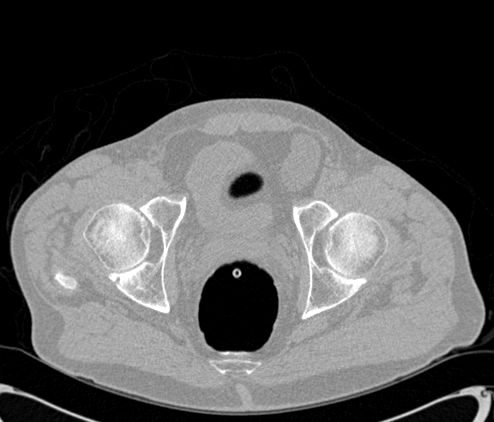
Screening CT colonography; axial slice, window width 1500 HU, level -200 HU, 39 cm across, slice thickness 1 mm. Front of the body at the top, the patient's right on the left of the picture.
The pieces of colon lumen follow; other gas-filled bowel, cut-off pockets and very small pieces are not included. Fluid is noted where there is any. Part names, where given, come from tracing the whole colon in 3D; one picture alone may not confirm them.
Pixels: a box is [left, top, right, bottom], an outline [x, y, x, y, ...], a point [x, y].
Patient supine (face up): fluid settles along the posterior wall.
The slice lies about 15 cm below the iliac crests. The open lumen of the colon shows in 2 places.
1. Rectum, near the midline: [199, 262, 277, 356]; 6.0 cm wide; under 5% fluid, about 130 HU, up to 5 mm deep, fluid at [218, 350, 253, 356].
2. Loop of colon, near the midline: [231, 174, 260, 196]; 1.4 cm wide.
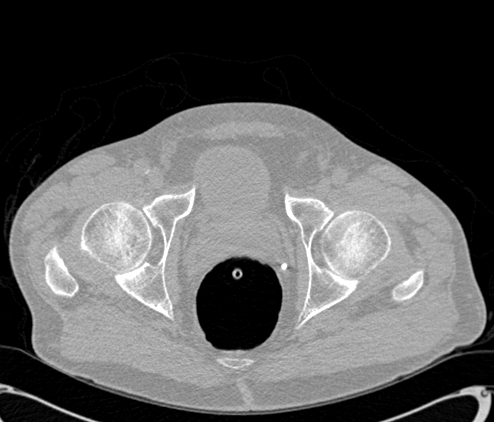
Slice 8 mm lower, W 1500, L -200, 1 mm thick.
One piece of colon lumen.
1. Rectum, near the midline: [197, 258, 281, 349]; 6.4 cm wide.
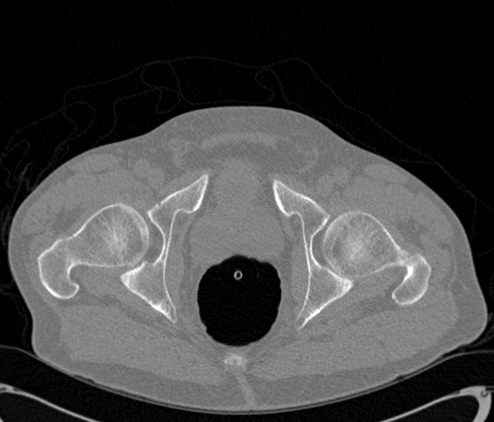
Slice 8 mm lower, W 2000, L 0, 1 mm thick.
The open lumen of the colon shows in one place.
1. Rectum, near the midline: [198, 256, 280, 345]; 6.2 cm wide.